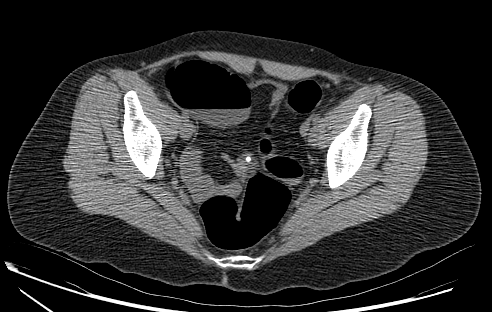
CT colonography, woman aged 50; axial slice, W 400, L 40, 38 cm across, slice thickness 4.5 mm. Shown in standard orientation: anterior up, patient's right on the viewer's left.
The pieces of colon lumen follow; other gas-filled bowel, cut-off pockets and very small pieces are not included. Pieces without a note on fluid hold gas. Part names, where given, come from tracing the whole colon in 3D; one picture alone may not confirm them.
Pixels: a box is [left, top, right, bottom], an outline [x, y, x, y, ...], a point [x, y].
Patient supine: fluid settles along the back wall.
Height: about 10 cm below the top of the iliac crests. 4 separate pieces of colon lumen.
1. Cecum, near the midline: [172, 62, 249, 128]; 4.4 cm wide; about 30% fluid, not tagged, about 20 HU, up to 18 mm deep, fluid at [180, 106, 248, 128].
2. Rectum near the sigmoid colon, near the midline: outline [258, 176, 272, 180, 287, 190, 289, 198, 282, 214, 252, 244, 236, 248, 217, 245, 208, 235, 201, 208, 213, 199, 229, 199, 235, 206, 233, 219, 241, 225, 250, 181]; 3.2 cm wide.
3. Sigmoid colon, on the patient's left: [267, 158, 300, 176]; 1.4 cm wide.
4. Sigmoid colon, on the patient's left: [290, 81, 319, 111]; 1.9 cm wide.